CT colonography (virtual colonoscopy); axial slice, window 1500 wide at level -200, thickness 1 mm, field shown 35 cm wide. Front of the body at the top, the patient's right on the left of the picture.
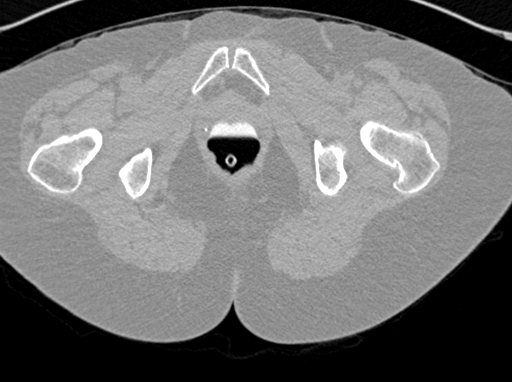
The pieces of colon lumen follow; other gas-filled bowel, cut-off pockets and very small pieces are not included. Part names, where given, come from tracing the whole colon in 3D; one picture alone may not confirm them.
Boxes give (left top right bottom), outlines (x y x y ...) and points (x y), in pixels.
Position: prone (lying on the front), as the fluid layers on the anterior side.
Level: about 17 cm below the iliac crests. The open lumen of the colon shows in one place.
| Part | Place | Width | Content |
| --- | --- | --- | --- |
| rectum | (208 122 258 172) | 2.9 cm | about 40% fluid, tagged (480 HU), up to 12 mm deep, fluid at (208 122 257 139) |